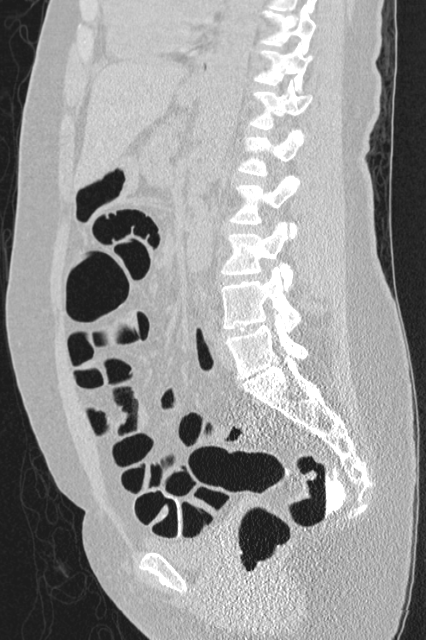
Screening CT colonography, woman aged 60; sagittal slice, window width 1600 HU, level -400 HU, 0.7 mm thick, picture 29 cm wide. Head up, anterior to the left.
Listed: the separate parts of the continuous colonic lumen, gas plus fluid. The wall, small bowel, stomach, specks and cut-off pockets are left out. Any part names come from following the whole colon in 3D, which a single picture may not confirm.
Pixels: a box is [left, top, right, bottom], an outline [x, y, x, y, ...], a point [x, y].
The fluid lies against the back wall of the bowel, so the patient is supine (face up).
The plane lies 1 cm left of the midline. Colon lumen: 4 pieces.
Transverse colon at [67, 252, 128, 321]: 3.7 cm wide, gas-filled, no fluid. Sigmoid colon at [189, 446, 283, 492]: 2.5 cm wide, gas only. Rectum at outline [256, 508, 281, 520, 288, 527, 289, 536, 285, 542, 273, 545, 274, 548, 269, 553, 270, 556, 257, 559, 253, 569, 247, 570, 243, 564, 245, 560, 241, 558, 244, 553, 239, 543, 239, 532, 246, 514]: 2.6 cm wide, gas, with bright residue at its wall. Rectosigmoid region at outline [303, 457, 311, 457, 316, 465, 326, 467, 328, 474, 335, 476, 341, 484, 345, 494, 342, 504, 327, 518, 322, 518, 310, 525, 297, 523, 291, 512, 291, 506, 294, 503, 295, 505, 302, 500, 312, 498, 308, 481, 313, 483, 317, 479, 317, 471, 313, 468, 304, 473, 300, 470, 302, 468, 298, 463]: 2.2 cm wide, 35% of it is fluid, tagged bright, near 1180 HU, up to 16 mm deep, fluid at [322, 467, 345, 518].